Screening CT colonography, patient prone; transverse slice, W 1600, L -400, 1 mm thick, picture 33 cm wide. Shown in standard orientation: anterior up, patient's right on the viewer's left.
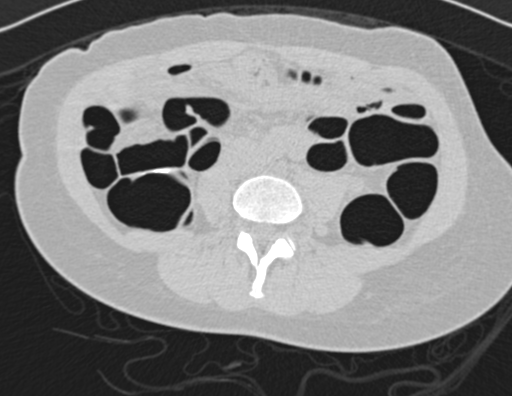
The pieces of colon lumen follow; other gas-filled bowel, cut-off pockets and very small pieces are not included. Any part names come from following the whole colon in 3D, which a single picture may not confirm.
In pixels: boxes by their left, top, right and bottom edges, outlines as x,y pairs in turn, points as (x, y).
Height: about 2 cm above the top of the iliac crests. Colon lumen: 4 pieces.
Ascending colon, on the patient's right, at (l=108, t=174, r=189, b=230): 3.6 cm wide, gas-filled; some tagged residue lies along the wall. Descending colon, on the patient's left, at (l=341, t=195, r=402, b=245): 2.9 cm wide, filled with gas. Sigmoid colon, on the patient's left, at (l=349, t=115, r=437, b=165): 3.1 cm wide, gas-filled, no fluid. Junction of the sigmoid and descending colon, on the patient's left, at (l=387, t=163, r=436, b=218): 2.9 cm wide, filled with gas.
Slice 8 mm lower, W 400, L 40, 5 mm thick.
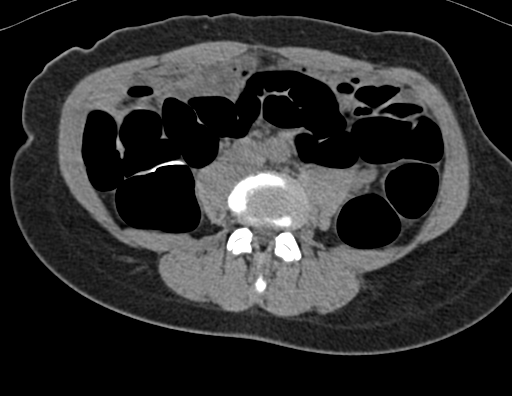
Colon lumen: 5 pieces.
Ascending colon, on the patient's right, at (l=117, t=166, r=197, b=230): 3.6 cm wide, gas, with bright residue at its wall. Cecum, on the patient's right, at (l=121, t=112, r=159, b=145): 1.9 cm wide, filled with gas. Descending colon, on the patient's left, at (l=338, t=198, r=398, b=246): 3.1 cm wide, gas only. Sigmoid colon, on the patient's left, at (l=354, t=119, r=440, b=161): 2.8 cm wide, gas only. Junction of the sigmoid and descending colon, on the patient's left, at (l=387, t=165, r=436, b=215): 2.7 cm wide, gas-filled, no fluid.
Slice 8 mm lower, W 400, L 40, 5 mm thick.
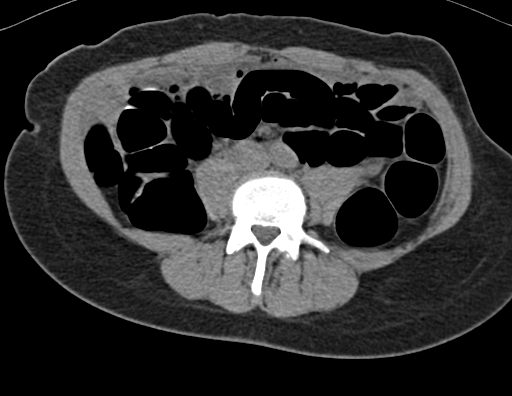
8 separate pieces of colon lumen.
Cecum, on the patient's right, at (l=118, t=110, r=164, b=149): 2.2 cm wide, gas only. Cecum, on the patient's right, at outline (148,92,159,93,164,97,166,101,165,111,167,116,164,116,131,101,131,99): 1.2 cm wide, gas only. Stretch from the ascending colon to the cecum, on the patient's right, at (l=131, t=146, r=184, b=170): 1.5 cm wide, no fluid. Ascending colon, on the patient's right, at (l=131, t=181, r=204, b=231): 3.1 cm wide, gas only. Descending colon, on the patient's left, at (l=337, t=189, r=394, b=244): 3.2 cm wide, filled with gas. Sigmoid colon, on the patient's left, at (l=370, t=124, r=400, b=154): 1.7 cm wide, filled with gas. Junction of the sigmoid and descending colon, on the patient's left, at (l=386, t=163, r=435, b=215): 2.9 cm wide, no fluid. Sigmoid colon, on the patient's left, at (l=407, t=115, r=443, b=161): 2.2 cm wide, no fluid.